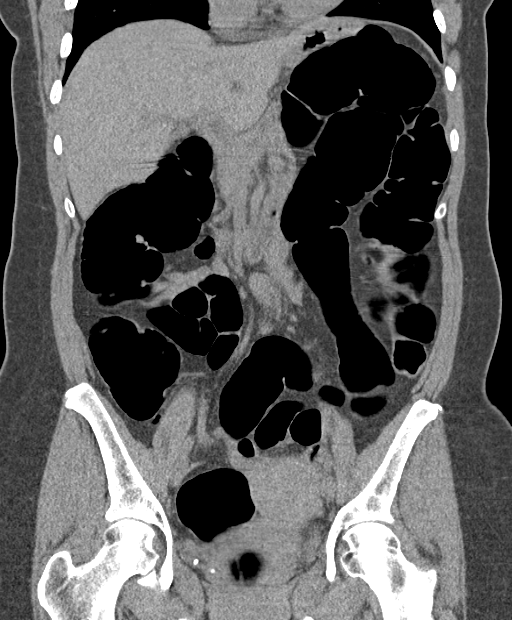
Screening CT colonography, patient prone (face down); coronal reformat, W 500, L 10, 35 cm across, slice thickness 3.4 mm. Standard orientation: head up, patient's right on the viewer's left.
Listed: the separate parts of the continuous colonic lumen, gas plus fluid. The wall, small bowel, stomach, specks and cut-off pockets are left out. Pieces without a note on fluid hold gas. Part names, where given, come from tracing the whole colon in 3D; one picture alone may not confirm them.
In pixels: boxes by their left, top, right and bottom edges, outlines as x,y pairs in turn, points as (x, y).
11 separate pieces of colon lumen.
1. Colon, on the patient's right: outline (192,137,200,138,209,150,207,179,213,194,206,217,202,220,195,216,199,227,194,239,185,246,162,250,136,232,133,241,142,245,143,253,151,250,160,256,158,274,153,279,139,278,138,290,131,297,122,297,116,289,90,290,82,271,82,263,88,260,82,256,87,222,114,194,133,185,147,185,147,179,168,163,176,162,186,177,195,177,179,153,180,145); 4.3 cm wide.
2. Colon, on the patient's right: outline (110,319,130,323,139,336,145,336,149,330,157,333,164,340,159,354,164,357,171,345,178,355,175,375,161,390,160,403,147,418,135,418,120,405,112,391,121,387,106,381,95,361,90,338,105,335,112,328,107,322); 3.8 cm wide.
3. Colon, on the patient's right: (l=177, t=470, r=252, b=538); 3.8 cm wide.
4. Colon, near the midline: outline (272,336,283,338,300,351,306,363,308,384,288,384,286,375,282,375,281,390,265,407,256,424,247,432,234,435,221,419,222,394,251,355,254,345); 3.2 cm wide.
5. Colon, on the patient's left: outline (284,92,298,102,299,105,313,117,315,128,309,139,304,142,292,142,284,125,282,114,284,104,288,101,282,97); 1.9 cm wide.
6. Colon, on the patient's left: outline (357,109,401,122,400,132,394,130,382,178,371,189,363,189,354,203,332,198,334,204,346,209,346,215,340,224,326,227,343,231,346,296,363,328,382,349,391,370,389,381,363,388,353,388,341,374,339,335,328,320,323,298,296,261,293,250,298,238,288,239,282,228,285,206,300,174,312,159,318,160,316,148,329,120,336,114); 4.8 cm wide.
7. Colon, on the patient's left: outline (368,26,385,31,393,43,412,51,426,65,434,84,424,103,400,111,362,105,361,98,372,97,357,86,356,96,348,104,321,113,288,89,295,70,310,56,349,38,355,40); 4.2 cm wide.
8. Colon, on the patient's left: (l=326, t=391, r=341, b=403); 0.7 cm wide.
9. Colon, on the patient's left: outline (426,109,436,113,437,119,426,128,441,128,449,162,443,179,429,181,430,186,440,185,431,219,417,215,403,219,429,226,427,239,416,248,404,249,395,242,370,235,364,229,363,219,369,205,380,207,374,200,378,193,393,193,385,187,387,181,399,184,406,179,404,175,389,175,394,152,401,137,416,141,411,131); 2.9 cm wide.
10. Colon, on the patient's left: (l=395, t=342, r=424, b=371); 1.6 cm wide.
11. Colon, on the patient's left: (l=400, t=307, r=433, b=340); 1.7 cm wide.